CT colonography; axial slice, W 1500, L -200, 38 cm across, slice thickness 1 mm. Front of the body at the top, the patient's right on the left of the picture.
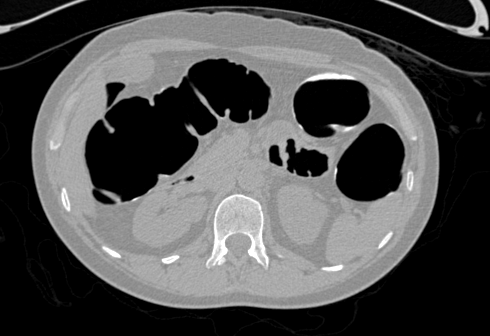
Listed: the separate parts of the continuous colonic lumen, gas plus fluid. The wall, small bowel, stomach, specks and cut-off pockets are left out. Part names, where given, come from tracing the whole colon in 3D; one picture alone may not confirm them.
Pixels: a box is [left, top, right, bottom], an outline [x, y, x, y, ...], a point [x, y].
Position: prone, as the fluid layers on the front side.
Level: about 13 cm above the top of the iliac crests. Colon lumen: 4 pieces.
| Part | Side | Place | Width | Content |
| --- | --- | --- | --- | --- |
| transverse colon running into the right colic (hepatic) flexure | on the patient's right | outline [219, 59, 243, 66, 246, 75, 250, 71, 258, 75, 269, 92, 266, 110, 252, 118, 250, 108, 247, 120, 232, 120, 228, 107, 222, 116, 217, 113, 190, 81, 198, 100, 216, 120, 216, 125, 203, 134, 191, 123, 184, 123, 197, 140, 192, 155, 172, 173, 158, 173, 151, 187, 130, 199, 122, 200, 119, 194, 96, 187, 85, 155, 94, 125, 101, 120, 112, 134, 115, 128, 105, 115, 117, 103, 139, 97, 153, 107, 155, 95, 178, 88, 195, 64] | 5.3 cm | gas, with bright residue at its wall |
| right colic (hepatic) flexure | on the patient's right | [93, 190, 113, 203] | 0.6 cm | filled with gas |
| transverse colon | on the patient's left | [294, 74, 368, 136] | 3.9 cm | about 5% fluid, tagged (640 HU), up to 6 mm deep, fluid at [307, 74, 355, 81] |
| descending colon | on the patient's left | [336, 124, 403, 200] | 4.7 cm | gas-filled, no fluid |